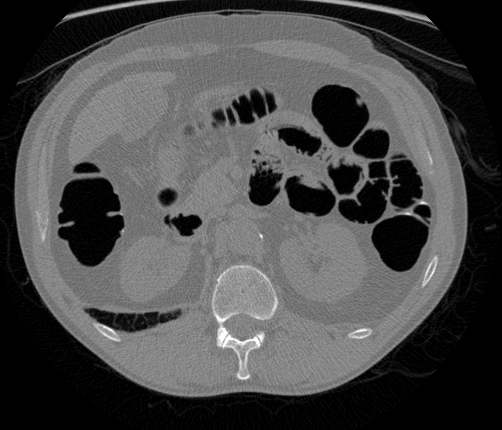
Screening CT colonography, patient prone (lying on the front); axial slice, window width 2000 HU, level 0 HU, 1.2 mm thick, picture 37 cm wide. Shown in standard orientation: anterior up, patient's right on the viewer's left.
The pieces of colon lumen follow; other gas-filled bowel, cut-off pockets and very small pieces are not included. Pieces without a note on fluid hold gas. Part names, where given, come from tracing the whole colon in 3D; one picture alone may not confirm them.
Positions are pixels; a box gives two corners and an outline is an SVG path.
Height: about 11 cm above the iliac crests. 5 separate pieces of colon lumen.
| Part | Side | Place | Width |
| --- | --- | --- | --- |
| right colic (hepatic) flexure | on the patient's right | x1=59 y1=178 x2=123 y2=265 | 3.4 cm |
| transverse colon running into the right colic (hepatic) flexure | on the patient's right | x1=74 y1=163 x2=98 y2=172 | 0.7 cm |
| transverse colon | on the patient's left | x1=312 y1=85 x2=368 y2=146 | 3.1 cm |
| descending colon | on the patient's left | x1=372 y1=216 x2=427 y2=270 | 3.4 cm |
| descending colon | on the patient's left | x1=414 y1=205 x2=429 y2=216 | 0.8 cm |